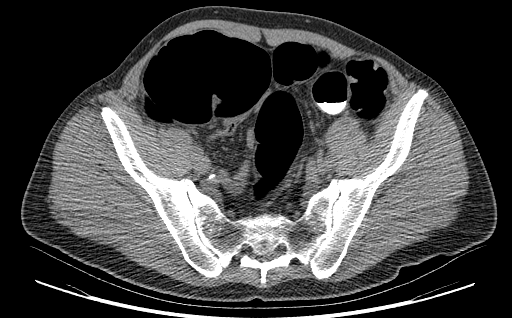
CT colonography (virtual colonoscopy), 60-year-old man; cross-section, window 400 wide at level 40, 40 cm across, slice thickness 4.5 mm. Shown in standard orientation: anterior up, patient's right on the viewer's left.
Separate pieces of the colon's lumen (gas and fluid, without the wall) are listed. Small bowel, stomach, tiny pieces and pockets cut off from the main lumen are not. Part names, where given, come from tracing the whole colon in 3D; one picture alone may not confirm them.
Boxes give (left top right bottom), outlines (x y x y ...) and points (x y), in pixels.
Patient supine (lying on the back): fluid settles along the posterior wall.
Level: about 8 cm below the top of the iliac crests. Colon lumen: 7 pieces.
Cecum near the ascending colon, on the patient's right, at (145 31 270 122): 5.0 cm wide, gas only. Ascending colon, on the patient's right, at (149 105 164 119): 0.5 cm wide, filled with gas. Rectosigmoid region, near the midline, at (255 94 301 180): 3.5 cm wide, filled with gas. Sigmoid colon, near the midline, at (275 68 289 83): 0.5 cm wide, gas-filled, no fluid. Sigmoid colon, on the patient's left, at (278 43 315 78): 2.3 cm wide, no fluid. Sigmoid colon, on the patient's left, at (314 73 345 112): 2.4 cm wide, fluid fills about 25%, contrast-tagged, about 620 HU, up to 10 mm deep, fluid at (318 100 345 112). Sigmoid colon, on the patient's left, at (348 62 385 114): 2.1 cm wide, gas only.